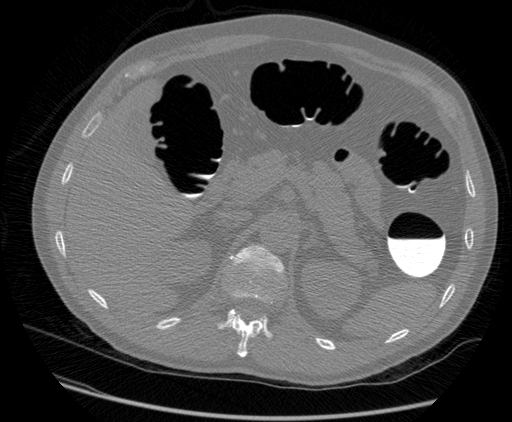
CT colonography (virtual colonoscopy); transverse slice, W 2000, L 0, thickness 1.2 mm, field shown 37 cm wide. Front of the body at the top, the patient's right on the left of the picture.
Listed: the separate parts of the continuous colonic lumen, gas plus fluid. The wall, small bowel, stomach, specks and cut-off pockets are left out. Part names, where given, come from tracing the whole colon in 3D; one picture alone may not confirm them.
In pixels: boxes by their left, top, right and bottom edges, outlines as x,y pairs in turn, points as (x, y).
Position: supine, as the fluid layers on the back side.
The slice lies about 13 cm above the top of the iliac crests. 4 separate pieces of colon lumen.
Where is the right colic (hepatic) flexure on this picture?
On the patient's right, (l=150, t=75, r=222, b=197), 4.0 cm wide, a little fluid, tagged (730 HU), up to 5 mm deep, fluid at (l=200, t=173, r=213, b=178) and (l=183, t=191, r=202, b=197).
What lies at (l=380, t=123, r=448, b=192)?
Transverse colon, 3.0 cm wide, fluid fills about 5%, tagged (400 HU), fluid at (l=395, t=181, r=413, b=192).
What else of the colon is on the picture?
Transverse colon, on the patient's left, (l=251, t=60, r=362, b=127), 3.3 cm wide, no fluid.
Descending colon, on the patient's left, (l=388, t=213, r=443, b=277), 3.9 cm wide, 65% of it is fluid, tagged bright, near 1210 HU, up to 30 mm deep, fluid at (l=388, t=236, r=443, b=277).